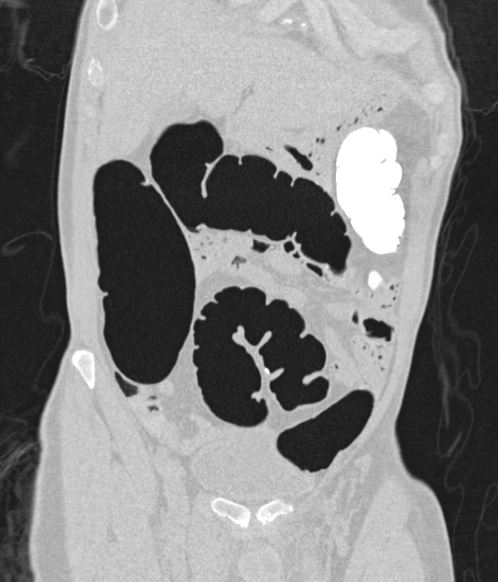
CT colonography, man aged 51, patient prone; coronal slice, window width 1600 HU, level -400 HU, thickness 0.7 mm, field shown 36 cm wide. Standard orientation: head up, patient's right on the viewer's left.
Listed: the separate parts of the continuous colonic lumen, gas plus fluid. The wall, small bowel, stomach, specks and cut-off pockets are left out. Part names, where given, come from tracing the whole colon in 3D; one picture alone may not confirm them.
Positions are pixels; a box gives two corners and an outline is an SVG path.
Colon lumen: 6 pieces.
1. Ascending colon near the cecum, on the patient's right: x1=94 y1=160 x2=194 y2=383; 6.6 cm wide; gas-filled, no fluid.
2. Transverse colon, across the midline: outline M199 122L211 125L222 142L220 154L203 163L201 196L208 195L209 175L225 156L236 157L239 166L245 156L265 159L275 168L272 177L276 179L279 172L286 173L291 178V187L300 178L313 182L331 199L333 208L329 215L340 217L345 228L342 234L350 243L340 271L305 254L296 240V230L282 239H272L250 228H217L202 221L194 227L196 231L183 223L153 177L150 157L169 127Z; 4.7 cm wide; gas-filled, no fluid.
3. Sigmoid colon, across the midline: outline M230 287L256 288L266 306L282 300L298 313L299 338L312 335L324 351L321 368L301 383L325 379L323 398L283 408L270 384L285 369L271 372L259 352L272 331L252 344L238 325L231 339L258 370L260 385L250 398L262 399L266 414L244 425L210 408L194 363L200 346L194 326L206 319L201 312L206 305L218 303L215 295Z; 4.2 cm wide; gas-filled, no fluid.
4. Sigmoid colon, on the patient's left: outline M356 390L371 395L368 418L360 432L338 450L326 467L311 471L302 469L280 452L278 437L283 432L316 418Z; 3.5 cm wide; filled with gas.
5. Transverse colon, on the patient's left: x1=337 y1=128 x2=404 y2=253; 4.2 cm wide; fluid-filled, almost no gas, contrast-tagged, about 1130 HU.
6. Transverse colon, on the patient's left: x1=369 y1=272 x2=380 y2=286; 0.8 cm wide; fluid-filled, almost no gas, tagged (850 HU).